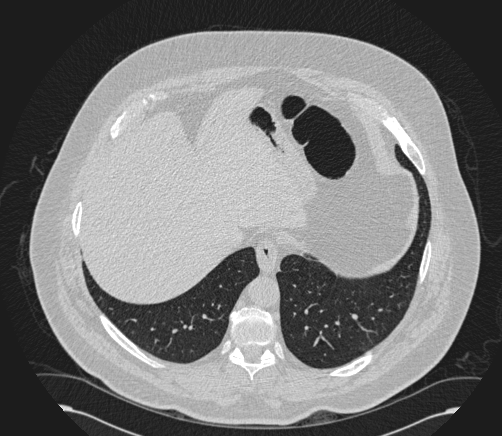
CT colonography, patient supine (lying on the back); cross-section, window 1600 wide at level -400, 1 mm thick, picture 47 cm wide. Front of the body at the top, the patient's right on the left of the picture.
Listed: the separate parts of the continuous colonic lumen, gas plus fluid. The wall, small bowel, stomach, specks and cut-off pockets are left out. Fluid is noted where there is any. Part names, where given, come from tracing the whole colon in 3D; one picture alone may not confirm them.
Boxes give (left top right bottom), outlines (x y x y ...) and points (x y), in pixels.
The slice lies about 22 cm above the iliac crests. 2 separate pieces of colon lumen.
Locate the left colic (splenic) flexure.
On the patient's left, outline (311 106 320 108 335 118 354 147 351 164 343 175 336 178 316 170 304 150 309 140 300 143 293 135 294 121), 4.3 cm wide.
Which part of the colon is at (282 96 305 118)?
Transverse colon near the left colic (splenic) flexure, 1.7 cm wide.